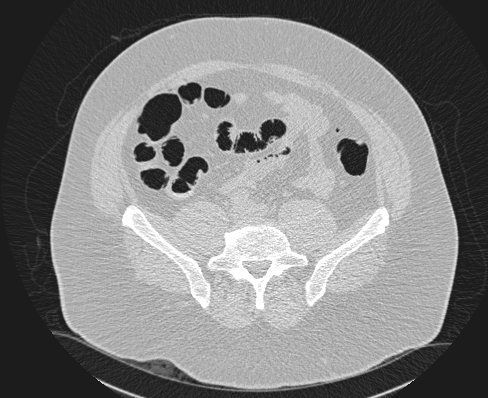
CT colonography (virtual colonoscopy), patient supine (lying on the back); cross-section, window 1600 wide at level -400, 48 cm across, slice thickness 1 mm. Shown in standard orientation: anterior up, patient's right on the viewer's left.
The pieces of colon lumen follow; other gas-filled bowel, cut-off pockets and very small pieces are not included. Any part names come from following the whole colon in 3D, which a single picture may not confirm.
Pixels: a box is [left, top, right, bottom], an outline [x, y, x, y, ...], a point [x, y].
Height: about 2 cm below the iliac crests. 2 separate pieces of colon lumen.
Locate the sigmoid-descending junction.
On the patient's left, [338, 139, 367, 174], 2.4 cm wide, filled with gas.
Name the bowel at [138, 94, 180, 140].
Cecum, 3.1 cm wide, no fluid.